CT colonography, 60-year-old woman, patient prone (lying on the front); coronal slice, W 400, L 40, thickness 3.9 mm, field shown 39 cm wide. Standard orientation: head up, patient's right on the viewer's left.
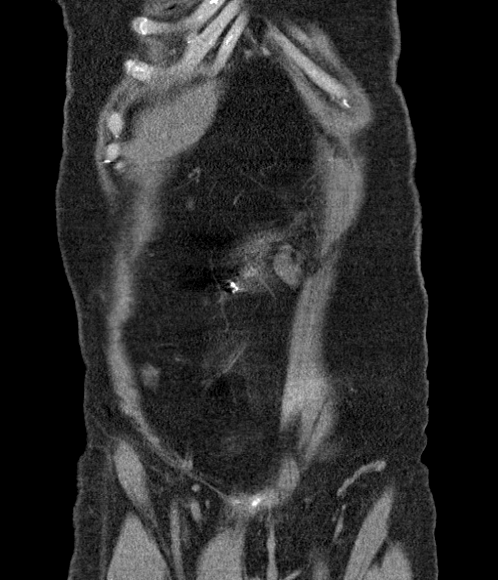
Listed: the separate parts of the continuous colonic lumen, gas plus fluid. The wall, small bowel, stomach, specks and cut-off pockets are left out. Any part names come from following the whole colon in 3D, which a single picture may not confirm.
In pixels: boxes by their left, top, right and bottom edges, outlines as x,y pairs in turn, points as (x, y).
The open lumen of the colon shows in one place.
Cecum, on the patient's right, at (l=143, t=367, r=156, b=382): 0.9 cm wide, fluid-filled, almost no gas, not tagged, about 10 HU.